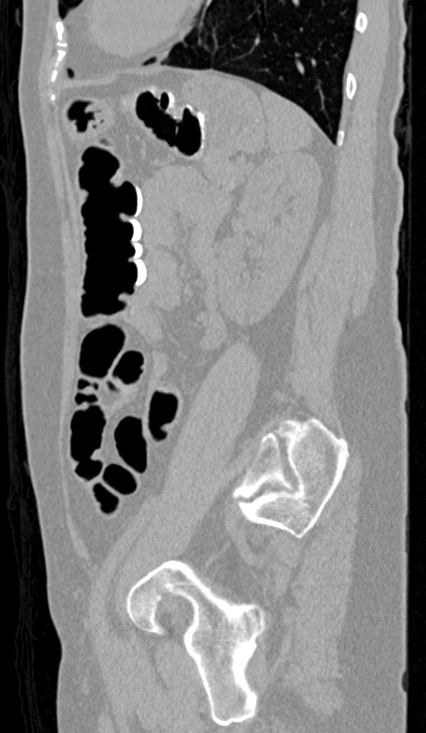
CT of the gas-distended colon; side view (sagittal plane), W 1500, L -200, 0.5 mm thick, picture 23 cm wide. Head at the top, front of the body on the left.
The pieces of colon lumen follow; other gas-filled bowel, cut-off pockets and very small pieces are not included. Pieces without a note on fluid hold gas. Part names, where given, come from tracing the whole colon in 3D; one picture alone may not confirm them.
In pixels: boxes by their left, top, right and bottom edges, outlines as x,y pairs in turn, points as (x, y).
Patient supine (face up): fluid settles along the back wall.
The plane lies 5 cm left of the midline. 3 separate pieces of colon lumen.
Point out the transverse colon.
(l=79, t=148, r=145, b=315), 2.9 cm wide, about 10% fluid, tagged (1500 HU), fluid at (l=134, t=187, r=141, b=214) and (l=128, t=219, r=145, b=286).
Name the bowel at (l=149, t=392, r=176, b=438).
Sigmoid-descending junction, 1.4 cm wide.
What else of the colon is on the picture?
Descending colon running into the splenic flexure, outline (145,92,149,92,157,99,155,103,158,109,176,123,181,122,186,108,189,113,198,111,202,114,204,120,202,128,199,129,197,150,186,154,177,145,170,145,166,139,157,137,154,129,139,118,137,101), 1.5 cm wide, about 5% fluid, tagged (670 HU), fluid at (l=190, t=111, r=204, b=128).